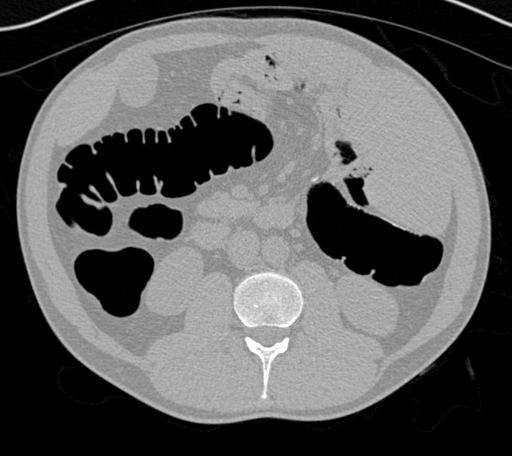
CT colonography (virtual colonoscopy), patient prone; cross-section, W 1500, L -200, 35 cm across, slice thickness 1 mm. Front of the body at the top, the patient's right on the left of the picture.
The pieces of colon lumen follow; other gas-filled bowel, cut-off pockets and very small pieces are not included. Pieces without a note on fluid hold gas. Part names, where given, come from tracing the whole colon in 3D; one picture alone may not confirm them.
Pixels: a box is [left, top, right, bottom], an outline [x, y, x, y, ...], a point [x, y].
Height: about 7 cm above the top of the iliac crests. The open lumen of the colon shows in 3 places.
Transverse colon, on the patient's right, at outline [203, 104, 216, 107, 217, 119, 222, 107, 228, 116, 243, 114, 264, 125, 272, 140, 268, 153, 256, 160, 253, 144, 250, 164, 229, 164, 215, 174, 209, 168, 207, 180, 194, 180, 193, 191, 173, 197, 161, 192, 164, 182, 155, 174, 153, 193, 141, 192, 137, 178, 136, 191, 123, 195, 106, 170, 114, 200, 105, 200, 90, 183, 88, 190, 99, 200, 78, 195, 97, 210, 109, 210, 108, 230, 97, 234, 64, 220, 56, 205, 68, 185, 58, 171, 63, 164, 73, 168, 66, 160, 71, 151, 87, 145, 96, 155, 94, 145, 103, 137, 118, 133, 127, 143, 134, 129, 143, 144, 147, 129, 156, 144, 160, 131, 169, 144, 169, 130, 182, 130, 183, 118, 197, 126, 191, 112]: 3.4 cm wide. Ascending colon, on the patient's right, at [75, 247, 153, 316]: 3.7 cm wide. Descending colon, on the patient's left, at outline [321, 183, 337, 190, 347, 207, 418, 237, 436, 239, 442, 249, 438, 264, 415, 284, 387, 285, 373, 277, 374, 268, 358, 273, 346, 265, 345, 255, 338, 258, 327, 254, 307, 222, 309, 192]: 3.6 cm wide.